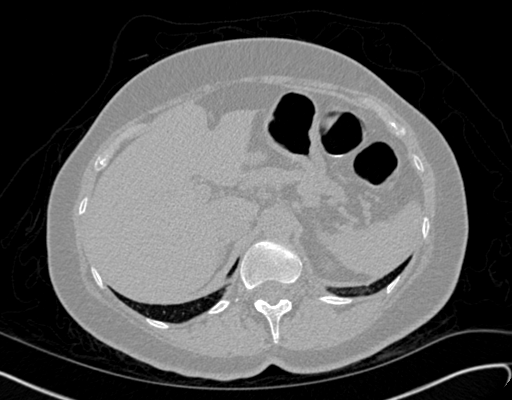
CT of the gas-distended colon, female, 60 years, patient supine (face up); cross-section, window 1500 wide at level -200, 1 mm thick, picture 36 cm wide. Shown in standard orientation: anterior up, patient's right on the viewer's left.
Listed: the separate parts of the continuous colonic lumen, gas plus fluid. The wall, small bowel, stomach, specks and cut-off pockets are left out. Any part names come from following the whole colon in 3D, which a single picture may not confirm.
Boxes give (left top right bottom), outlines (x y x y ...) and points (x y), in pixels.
Level: about 13 cm above the top of the iliac crests. Colon lumen: 2 pieces.
1. Loop of colon, on the patient's left: (322 113 361 153); 2.1 cm wide; gas only.
2. Loop of colon, on the patient's left: (354 142 396 183); 2.5 cm wide; filled with gas.
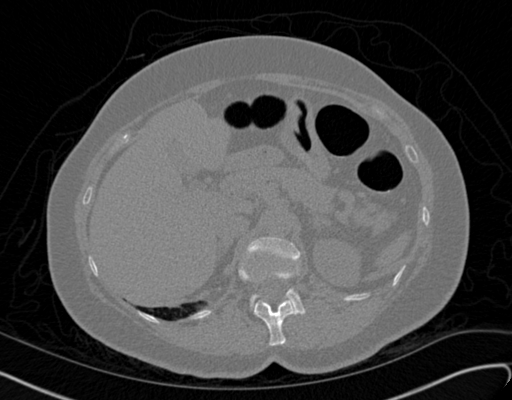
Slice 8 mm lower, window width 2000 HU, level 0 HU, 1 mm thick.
Colon lumen: 3 pieces.
1. Loop of colon, near the midline: (225 96 285 127); 2.1 cm wide; gas only.
2. Loop of colon, on the patient's left: (316 105 368 155); 3.1 cm wide; gas only.
3. Loop of colon, on the patient's left: (358 152 401 190); 2.4 cm wide; no fluid.
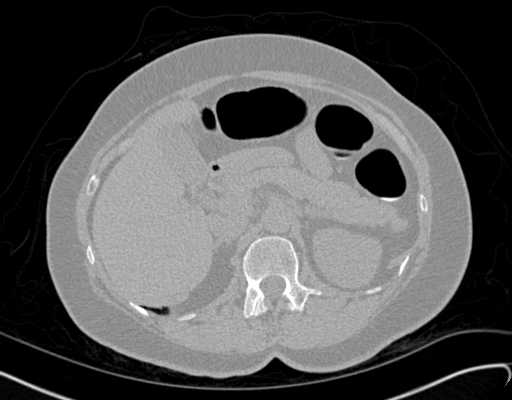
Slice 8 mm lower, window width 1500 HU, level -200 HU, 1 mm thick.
4 separate pieces of colon lumen.
1. Loop of colon, on the patient's right: (202 109 214 128); 0.8 cm wide; filled with gas.
2. Loop of colon, near the midline: (217 87 305 138); 3.4 cm wide; no fluid.
3. Loop of colon, on the patient's left: (316 105 372 149); 3.0 cm wide; no fluid.
4. Loop of colon, on the patient's left: (356 149 405 201); 2.9 cm wide; fluid fills about 5%, tagged (320 HU), up to 4 mm deep, fluid at (380 196 399 201).